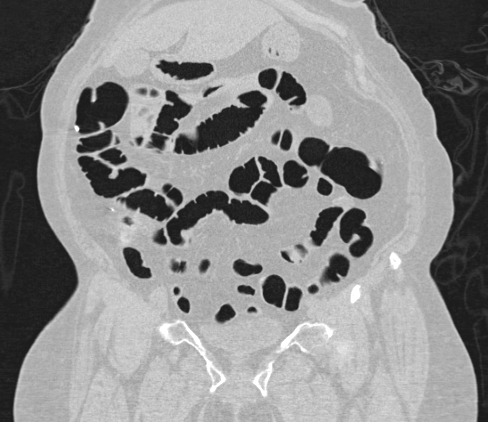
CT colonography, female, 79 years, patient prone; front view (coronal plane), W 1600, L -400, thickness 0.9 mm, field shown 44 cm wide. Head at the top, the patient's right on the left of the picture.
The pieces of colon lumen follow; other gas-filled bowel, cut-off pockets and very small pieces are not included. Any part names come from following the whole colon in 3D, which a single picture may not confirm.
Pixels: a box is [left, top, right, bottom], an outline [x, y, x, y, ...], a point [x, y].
The open lumen of the colon shows in 7 places.
| Part | Side | Place | Width | Content |
| --- | --- | --- | --- | --- |
| transverse colon | on the patient's right | [75, 82, 127, 133] | 2.7 cm | almost all gas |
| sigmoid colon | near the midline | [263, 275, 284, 306] | 1.9 cm | filled with gas |
| transverse colon | on the patient's left | [281, 130, 291, 149] | 0.8 cm | no fluid |
| sigmoid colon | on the patient's left | [286, 288, 301, 310] | 1.1 cm | filled with gas |
| transverse colon | on the patient's left | outline [307, 138, 324, 142, 328, 146, 327, 153, 334, 148, 349, 148, 363, 154, 367, 165, 380, 176, 378, 190, 367, 198, 353, 196, 342, 184, 322, 172, 321, 162, 319, 165, 308, 165, 299, 155, 301, 142] | 3.3 cm | gas-filled, no fluid |
| sigmoid colon | on the patient's left | [325, 256, 348, 280] | 1.6 cm | no fluid |
| sigmoid colon near the descending colon | on the patient's left | outline [353, 208, 359, 209, 363, 212, 364, 218, 360, 225, 366, 227, 372, 236, 370, 244, 361, 255, 353, 255, 350, 251, 351, 245, 361, 237, 356, 232, 353, 232, 346, 242, 340, 234, 341, 219] | 1.8 cm | no fluid |